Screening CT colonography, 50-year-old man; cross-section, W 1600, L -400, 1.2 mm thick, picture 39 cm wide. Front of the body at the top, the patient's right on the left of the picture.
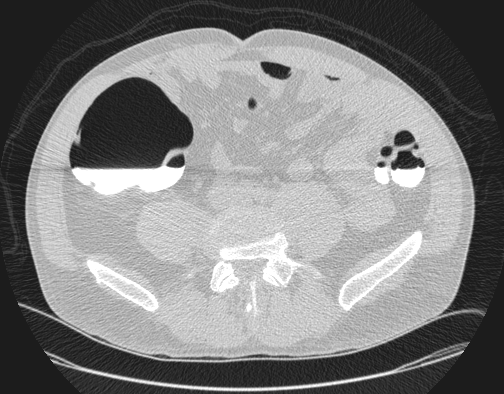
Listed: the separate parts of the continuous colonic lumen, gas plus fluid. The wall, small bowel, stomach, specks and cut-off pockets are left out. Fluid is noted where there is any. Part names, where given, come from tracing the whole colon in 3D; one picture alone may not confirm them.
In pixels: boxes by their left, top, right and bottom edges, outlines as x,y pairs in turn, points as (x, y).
Position: supine (lying on the back), as the fluid layers on the back side.
The slice lies about 1 cm below the iliac crests. Colon lumen: 4 pieces.
1. Colonic loop, on the patient's right: (l=70, t=78, r=192, b=194); 7.0 cm wide; about 25% fluid, tagged (840 HU), up to 23 mm deep, fluid at (l=73, t=165, r=182, b=194).
2. Colonic loop, on the patient's left: (l=376, t=163, r=387, b=183); 0.9 cm wide; fluid-filled, almost no gas, tagged (1100 HU).
3. Colonic loop, on the patient's left: (l=391, t=151, r=424, b=186); 2.4 cm wide; 60% of it is fluid, tagged bright, near 1050 HU, up to 17 mm deep, fluid at (l=391, t=165, r=424, b=186).
4. Colonic loop, on the patient's left: (l=395, t=131, r=413, b=144); 1.0 cm wide.
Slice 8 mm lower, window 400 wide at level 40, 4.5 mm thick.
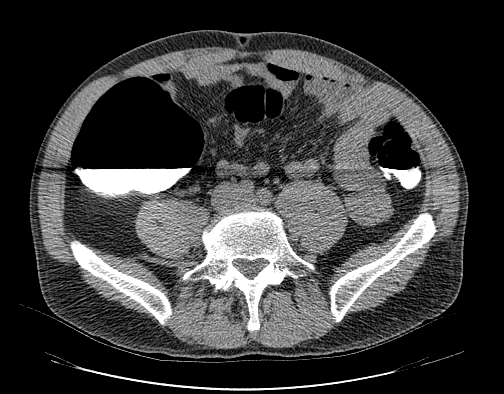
Colon lumen: 6 pieces.
1. Colonic loop, on the patient's right: (l=72, t=78, r=202, b=193); 7.2 cm wide; 20% of it is fluid, contrast-tagged, about 860 HU, up to 23 mm deep, fluid at (l=84, t=165, r=189, b=193).
2. Colonic loop, near the midline: (l=228, t=87, r=262, b=120); 2.2 cm wide.
3. Colonic loop, near the midline: (l=267, t=92, r=281, b=114); 1.1 cm wide.
4. Colonic loop, on the patient's left: (l=370, t=138, r=381, b=152); 0.7 cm wide.
5. Colonic loop, on the patient's left: outline (397,139,395,144,400,147,406,146,409,140,407,146,416,154,418,159,417,164,415,162,406,166,407,169,416,168,416,182,411,187,405,187,394,173,384,172,381,169,383,164,381,163,387,160,390,155,387,150,381,153,388,144); 1.7 cm wide; fluid fills about 40%, tagged bright, near 1010 HU, up to 17 mm deep, fluid at (l=381, t=166, r=416, b=187).
6. Colonic loop, on the patient's left: (l=385, t=124, r=401, b=136); 0.9 cm wide.
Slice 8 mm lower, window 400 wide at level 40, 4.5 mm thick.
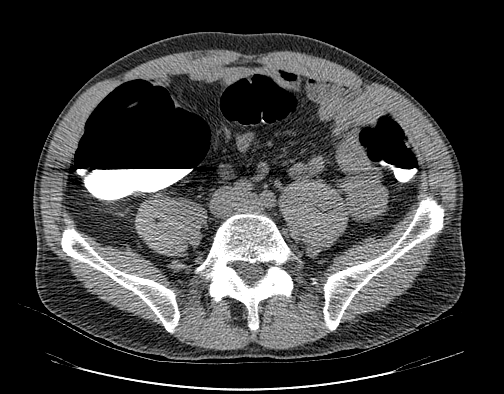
4 separate pieces of colon lumen.
1. Colonic loop, on the patient's right: outline (133,81,149,86,109,118,144,103,160,87,172,103,167,115,170,120,179,109,204,123,207,148,190,171,164,187,101,198,93,193,94,167,86,161,80,174,75,155,95,110,116,89); 6.4 cm wide; about 25% fluid, tagged (860 HU), up to 27 mm deep, fluid at (l=93, t=166, r=191, b=199) and (l=78, t=167, r=84, b=174).
2. Colonic loop, near the midline: (l=221, t=76, r=289, b=123); 2.8 cm wide.
3. Colonic loop, on the patient's left: (l=361, t=129, r=374, b=142); 0.8 cm wide.
4. Colonic loop, on the patient's left: outline (393,122,402,132,399,142,406,148,395,165,400,168,411,155,415,161,414,167,416,171,405,181,401,181,396,177,394,169,390,165,382,163,385,161,383,156,381,155,377,160,374,160,371,159,368,152,378,142,381,136,387,134,388,127); 1.8 cm wide; 20% of it is fluid, tagged bright, near 1060 HU, up to 14 mm deep, fluid at (l=388, t=164, r=416, b=181).